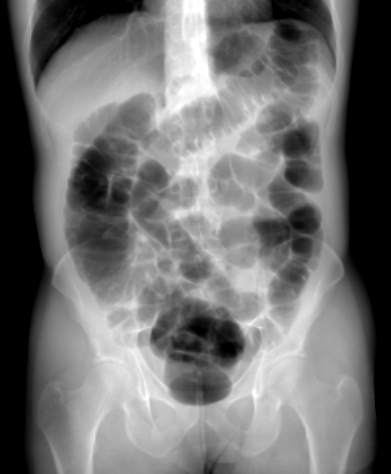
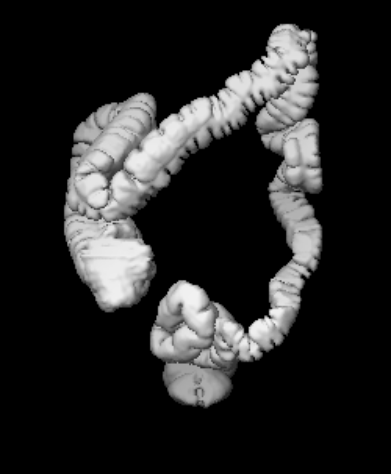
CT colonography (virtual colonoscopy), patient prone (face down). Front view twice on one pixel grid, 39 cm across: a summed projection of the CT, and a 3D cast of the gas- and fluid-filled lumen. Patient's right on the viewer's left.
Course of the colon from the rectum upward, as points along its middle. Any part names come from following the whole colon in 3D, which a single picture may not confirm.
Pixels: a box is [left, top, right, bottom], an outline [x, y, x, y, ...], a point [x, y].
Rectum: [190, 397] -> [189, 369] -> [209, 348] -> [195, 339].
Rectosigmoid region: [195, 339] -> [215, 338] -> [224, 332].
Sigmoid colon: [224, 332] -> [197, 317] -> [170, 317] -> [180, 297] -> [197, 313] -> [193, 337] -> [170, 351] -> [161, 337] -> [171, 340] -> [201, 357] -> [230, 357] -> [225, 338] -> [239, 341] -> [267, 333] -> [287, 308] -> [279, 293].
Sigmoid-descending junction: [279, 293] -> [301, 266] -> [308, 237] -> [298, 229].
Descending colon: [298, 229] -> [283, 202] -> [292, 173] -> [303, 178] -> [302, 146] -> [291, 142] -> [273, 123] -> [286, 107] -> [293, 76] -> [294, 46].
Splenic flexure: [294, 46] -> [288, 46] -> [276, 70].
Transverse colon: [276, 70] -> [243, 91] -> [215, 117] -> [180, 135] -> [153, 164] -> [129, 193] -> [96, 203] -> [92, 169] -> [121, 145] -> [134, 133].
Hepatic flexure: [134, 133] -> [124, 117] -> [106, 137].
Ascending colon: [106, 137] -> [103, 175] -> [100, 214] -> [98, 231].
Upper cecum or lowest ascending colon: [98, 231] -> [104, 252].
Cecum: [104, 252] -> [116, 280] -> [125, 284].
The colon measures 189 cm along its middle. Gas 1,900 mL, fluid 90 mL. Most fluid lies in the cecum (60 mL). Widest in the upper cecum or lowest ascending colon, 4.8 cm. Above the iliac crests, the splenic flexure rises 20 cm and the hepatic flexure 11 cm.